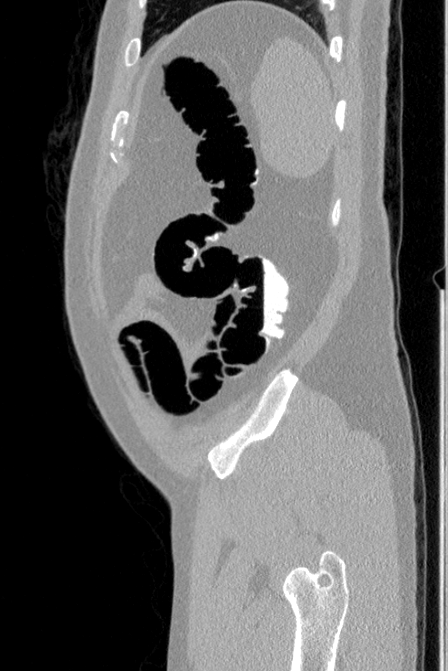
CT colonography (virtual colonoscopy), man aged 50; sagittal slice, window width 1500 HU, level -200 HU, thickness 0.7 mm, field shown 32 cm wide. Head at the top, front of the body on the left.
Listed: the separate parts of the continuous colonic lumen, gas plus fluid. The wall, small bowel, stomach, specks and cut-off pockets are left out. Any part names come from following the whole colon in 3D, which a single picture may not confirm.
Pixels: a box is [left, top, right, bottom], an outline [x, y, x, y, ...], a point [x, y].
The fluid lies against the posterior wall of the bowel, so the patient is supine.
The plane lies 12 cm left of the midline. 2 separate pieces of colon lumen.
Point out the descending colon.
Outline [190, 214, 205, 214, 225, 230, 206, 234, 202, 246, 187, 238, 192, 253, 182, 259, 183, 271, 189, 273, 196, 260, 203, 268, 202, 253, 223, 247, 239, 264, 267, 259, 286, 281, 287, 307, 277, 326, 282, 337, 270, 337, 267, 350, 252, 362, 226, 362, 222, 352, 228, 349, 220, 343, 227, 329, 237, 327, 233, 320, 248, 306, 242, 298, 253, 297, 248, 294, 257, 290, 254, 283, 240, 287, 234, 277, 214, 296, 183, 296, 157, 273, 158, 239], 2.8 cm wide, 20% of it is fluid, tagged bright, near 640 HU, up to 23 mm deep, fluid at [257, 258, 288, 351]; descending colon running into the splenic flexure, outline [180, 57, 201, 63, 215, 75, 215, 86, 225, 90, 235, 109, 226, 117, 238, 118, 232, 125, 244, 128, 248, 142, 243, 146, 253, 153, 255, 179, 248, 184, 253, 202, 234, 223, 214, 212, 220, 200, 212, 189, 223, 189, 225, 180, 204, 179, 197, 165, 201, 155, 197, 148, 207, 138, 203, 136, 207, 129, 199, 134, 193, 130, 183, 117, 186, 108, 178, 110, 165, 88, 165, 70], 3.3 cm wide, gas-filled, no fluid.